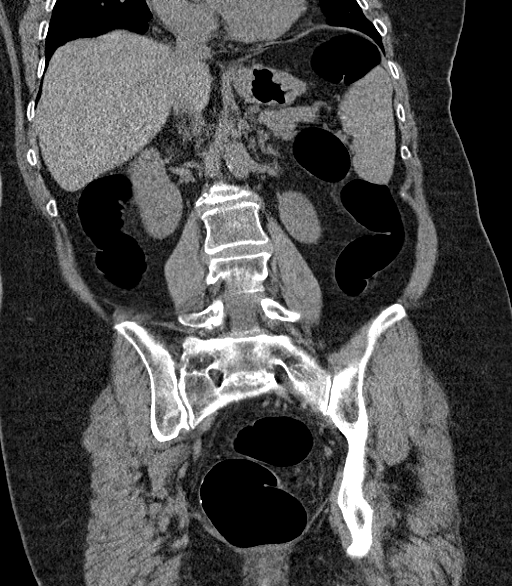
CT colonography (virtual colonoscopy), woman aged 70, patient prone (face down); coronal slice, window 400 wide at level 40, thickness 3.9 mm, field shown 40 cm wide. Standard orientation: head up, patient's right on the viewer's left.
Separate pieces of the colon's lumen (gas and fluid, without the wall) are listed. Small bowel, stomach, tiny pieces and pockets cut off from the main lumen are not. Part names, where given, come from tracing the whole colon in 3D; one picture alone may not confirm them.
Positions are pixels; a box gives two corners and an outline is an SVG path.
The open lumen of the colon shows in 6 places.
1. Colon, on the patient's right: outline M108 178L119 179L128 191L122 197L114 198L118 205L116 218L119 222L114 231L131 239L142 256L143 268L132 282L125 284L100 267L98 253L106 251L87 231L80 213L81 199L87 187Z; 3.0 cm wide; gas only.
2. Rectum, across the midline: x1=201 y1=460 x2=304 y2=545; 4.8 cm wide; filled with gas.
3. Colon, near the midline: x1=237 y1=418 x2=310 y2=465; 3.6 cm wide; gas-filled, no fluid.
4. Colon, on the patient's left: x1=295 y1=130 x2=348 y2=179; 3.2 cm wide; gas-filled, no fluid.
5. Colon, on the patient's left: x1=315 y1=37 x2=376 y2=81; 2.9 cm wide; no fluid.
6. Colon, on the patient's left: outline M358 180L386 187L401 235L393 256L369 276H361L363 286L351 292L341 286L336 274L341 254L355 241L394 234L392 230L369 227L346 206L345 187Z; 3.1 cm wide; gas-filled, no fluid.